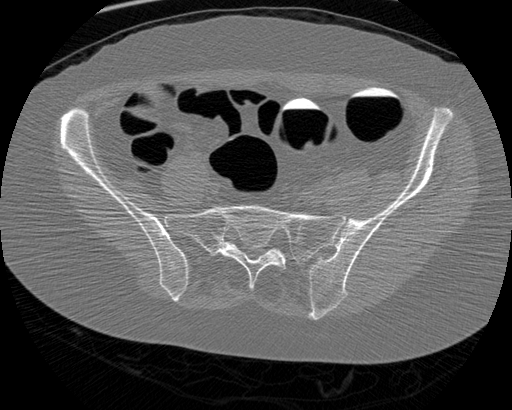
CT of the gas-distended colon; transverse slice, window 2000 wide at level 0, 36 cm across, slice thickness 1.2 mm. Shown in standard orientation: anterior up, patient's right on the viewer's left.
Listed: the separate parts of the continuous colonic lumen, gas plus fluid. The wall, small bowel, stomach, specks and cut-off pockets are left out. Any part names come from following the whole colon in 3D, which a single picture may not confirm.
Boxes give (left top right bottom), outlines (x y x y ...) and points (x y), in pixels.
Patient prone (lying on the front): fluid settles along the anterior wall.
The slice lies about 5 cm below the top of the iliac crests. Colon lumen: 3 pieces.
1. Sigmoid colon, near the midline: (210 136 276 190); 3.5 cm wide; filled with gas.
2. Sigmoid colon, on the patient's left: (280 99 327 148); 2.8 cm wide; about 20% fluid, contrast-tagged, about 1260 HU, up to 9 mm deep, fluid at (283 99 319 111).
3. Junction of the sigmoid and descending colon, on the patient's left: (347 88 401 140); 3.3 cm wide; fluid fills about 15%, tagged (960 HU), up to 8 mm deep, fluid at (351 88 397 99).